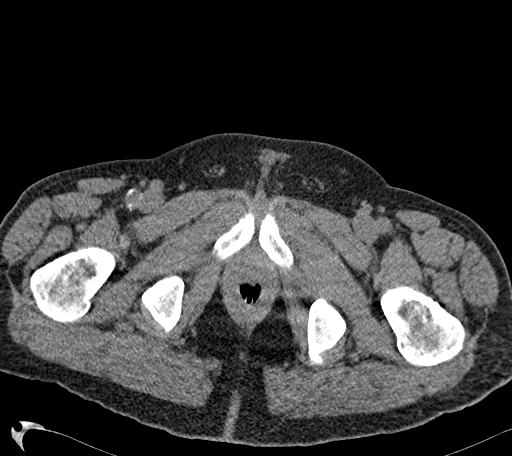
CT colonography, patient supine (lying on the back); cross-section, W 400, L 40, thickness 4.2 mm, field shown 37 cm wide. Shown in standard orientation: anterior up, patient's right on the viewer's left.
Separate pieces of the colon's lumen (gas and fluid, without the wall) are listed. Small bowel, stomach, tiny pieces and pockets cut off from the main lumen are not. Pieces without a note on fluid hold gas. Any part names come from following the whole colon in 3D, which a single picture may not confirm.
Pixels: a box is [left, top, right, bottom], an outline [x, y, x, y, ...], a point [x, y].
Height: about 19 cm below the top of the iliac crests. Colon lumen: one piece.
| Part | Side | Place | Width |
| --- | --- | --- | --- |
| rectum | near the midline | [241, 287, 258, 299] | 0.5 cm |